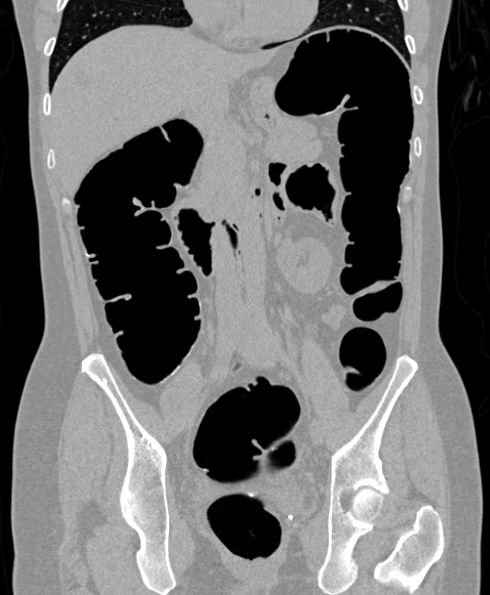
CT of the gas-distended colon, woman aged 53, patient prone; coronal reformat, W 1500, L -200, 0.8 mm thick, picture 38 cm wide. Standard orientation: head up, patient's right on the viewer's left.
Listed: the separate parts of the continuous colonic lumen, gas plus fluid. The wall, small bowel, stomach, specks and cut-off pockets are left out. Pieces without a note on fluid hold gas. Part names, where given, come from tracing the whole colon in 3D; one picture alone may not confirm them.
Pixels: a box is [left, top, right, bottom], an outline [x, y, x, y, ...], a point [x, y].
The open lumen of the colon shows in 7 places.
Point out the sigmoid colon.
Sigmoid colon near the rectum, across the midline, outline [259, 377, 271, 386, 283, 386, 293, 393, 299, 407, 298, 417, 266, 448, 254, 437, 250, 440, 260, 451, 251, 457, 257, 463, 250, 475, 224, 481, 213, 478, 207, 474, 208, 468, 198, 465, 193, 454, 200, 424, 222, 395, 239, 387, 249, 392, 249, 385, 255, 386], 4.4 cm wide; on the patient's left, [271, 441, 294, 466], 1.5 cm wide.
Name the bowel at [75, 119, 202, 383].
Hepatic flexure running into the ascending colon, 5.6 cm wide, gas, with bright residue at its wall.
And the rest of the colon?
Rectum, near the midline, [207, 495, 280, 559], 4.1 cm wide.
Descending colon running into the splenic flexure, on the patient's left, outline [335, 30, 368, 34, 393, 51, 407, 72, 412, 108, 408, 169, 398, 185, 395, 206, 401, 245, 396, 261, 398, 271, 394, 279, 376, 280, 350, 294, 341, 284, 341, 274, 344, 268, 353, 266, 346, 262, 345, 253, 347, 246, 355, 242, 349, 239, 351, 233, 343, 223, 342, 210, 346, 197, 352, 193, 346, 191, 341, 176, 340, 159, 345, 156, 345, 143, 339, 140, 338, 128, 345, 112, 359, 108, 344, 106, 351, 96, 345, 93, 332, 110, 294, 115, 281, 109, 275, 97, 277, 85, 287, 73, 298, 46, 321, 33, 329, 42, 329, 32], 5.0 cm wide, gas, with bright residue at its wall.
Junction of the sigmoid and descending colon, on the patient's left, [340, 328, 385, 389], 3.2 cm wide.
Descending colon, on the patient's left, outline [396, 283, 400, 284, 401, 297, 395, 310, 384, 311, 374, 320, 362, 320, 356, 315, 353, 306, 356, 299, 367, 294, 374, 294], 2.0 cm wide.